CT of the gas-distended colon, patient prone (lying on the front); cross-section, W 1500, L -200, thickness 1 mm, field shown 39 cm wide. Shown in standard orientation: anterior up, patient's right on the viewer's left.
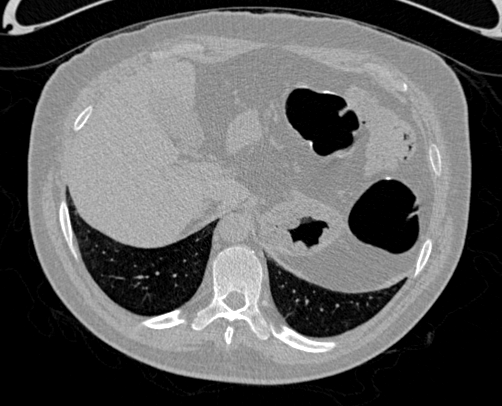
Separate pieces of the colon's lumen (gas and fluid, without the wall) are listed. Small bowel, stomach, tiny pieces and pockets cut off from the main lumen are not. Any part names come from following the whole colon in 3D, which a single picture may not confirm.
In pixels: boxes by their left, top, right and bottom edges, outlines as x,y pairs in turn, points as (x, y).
Height: about 19 cm above the top of the iliac crests. 2 separate pieces of colon lumen.
| Part | Side | Place | Width | Content |
| --- | --- | --- | --- | --- |
| transverse colon | on the patient's left | (l=286, t=89, r=358, b=155) | 3.5 cm | gas-filled; some tagged residue lies along the wall |
| descending colon | on the patient's left | (l=349, t=180, r=418, b=252) | 4.2 cm | no fluid |